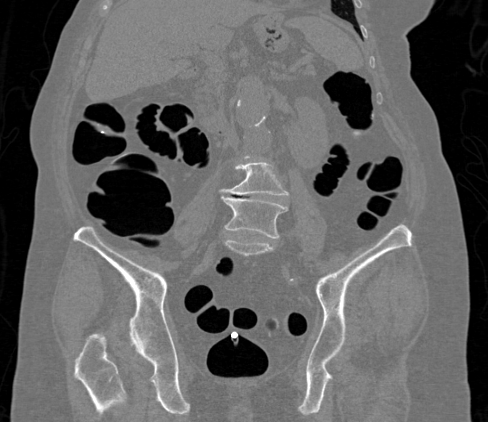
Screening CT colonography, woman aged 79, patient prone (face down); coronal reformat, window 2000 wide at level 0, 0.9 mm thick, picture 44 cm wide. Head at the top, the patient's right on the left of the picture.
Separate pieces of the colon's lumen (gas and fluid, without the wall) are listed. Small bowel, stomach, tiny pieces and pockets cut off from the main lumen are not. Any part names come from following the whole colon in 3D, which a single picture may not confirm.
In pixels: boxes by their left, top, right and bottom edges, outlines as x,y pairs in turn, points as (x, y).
Colon lumen: 14 pieces.
1. Hepatic flexure, on the patient's right: outline (83,121,100,134,107,137,122,138,125,142,124,149,117,154,107,155,91,163,84,164,79,162,73,154,73,143,76,129); 2.9 cm wide; gas-filled, no fluid.
2. Hepatic flexure, on the patient's right: outline (102,103,112,107,120,116,124,124,122,131,115,131,109,125,85,116,84,114,88,106); 1.8 cm wide; filled with gas.
3. Cecum, on the patient's right: (l=87, t=154, r=173, b=236); 5.4 cm wide; no fluid.
4. Cecum, on the patient's right: (l=134, t=238, r=156, b=245); 0.5 cm wide; gas only.
5. Upper rectum or lowest sigmoid colon: (l=185, t=286, r=211, b=311); 1.8 cm wide; no fluid.
6. Sigmoid colon, on the patient's right: (l=197, t=306, r=228, b=332); 2.1 cm wide; filled with gas.
7. Rectum, near the midline: (l=207, t=335, r=267, b=376); 3.0 cm wide; gas-filled; some tagged residue lies along the wall.
8. Sigmoid colon, near the midline: (l=233, t=308, r=256, b=328); 1.8 cm wide; no fluid.
9. Sigmoid colon, on the patient's left: (l=288, t=313, r=306, b=335); 1.6 cm wide; no fluid.
10. Descending colon running into the splenic flexure, on the patient's left: (l=324, t=72, r=372, b=128); 2.9 cm wide; gas only.
11. Descending colon, on the patient's left: (l=358, t=163, r=369, b=179); 0.7 cm wide; no fluid.
12. Sigmoid-descending junction, on the patient's left: (l=358, t=212, r=376, b=229); 1.4 cm wide; gas only.
13. Descending colon, on the patient's left: (l=367, t=157, r=401, b=190); 2.5 cm wide; no fluid.
14. Sigmoid-descending junction, on the patient's left: (l=368, t=196, r=390, b=215); 1.5 cm wide; gas-filled, no fluid.